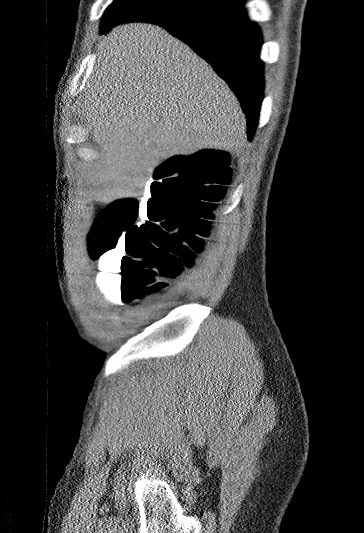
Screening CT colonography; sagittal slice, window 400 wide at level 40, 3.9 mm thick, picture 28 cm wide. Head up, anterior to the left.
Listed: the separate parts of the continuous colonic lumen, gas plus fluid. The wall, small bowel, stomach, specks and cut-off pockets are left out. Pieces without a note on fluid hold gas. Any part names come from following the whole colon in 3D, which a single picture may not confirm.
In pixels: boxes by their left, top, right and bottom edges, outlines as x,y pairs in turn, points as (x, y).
Patient prone (lying on the front): fluid settles along the front wall.
The plane lies 13 cm right of the midline. The open lumen of the colon shows in one place.
| Part | Place | Width | Content |
| --- | --- | --- | --- |
| loop of colon | outline (203,152,226,154,227,163,213,166,228,167,229,176,226,183,201,183,224,187,216,199,198,199,212,205,208,217,197,216,207,222,204,233,191,234,198,239,196,248,178,241,191,253,188,262,166,249,181,265,178,270,162,274,154,264,143,265,142,271,154,272,152,282,130,299,110,297,98,275,116,273,100,270,103,254,92,253,99,218,116,202,133,201,131,223,117,230,122,234,135,226,163,250,141,226,151,223,172,237,182,228,164,227,168,217,142,220,146,185,178,178,178,169,155,175,173,159) | 3.4 cm | about 15% fluid, tagged bright, near 960 HU, up to 23 mm deep, fluid at (l=139, t=181, r=152, b=220) and (l=98, t=234, r=127, b=301) |